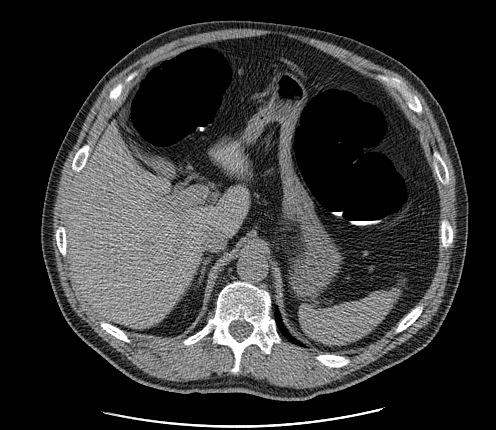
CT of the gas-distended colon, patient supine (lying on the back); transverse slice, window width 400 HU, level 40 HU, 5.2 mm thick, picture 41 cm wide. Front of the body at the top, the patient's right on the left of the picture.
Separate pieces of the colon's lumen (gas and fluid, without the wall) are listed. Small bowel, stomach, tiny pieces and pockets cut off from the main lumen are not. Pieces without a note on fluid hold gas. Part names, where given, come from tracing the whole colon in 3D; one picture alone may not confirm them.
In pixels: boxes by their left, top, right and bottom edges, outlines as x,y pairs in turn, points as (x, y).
Level: about 17 cm above the iliac crests. 2 separate pieces of colon lumen.
1. Right colic (hepatic) flexure, on the patient's right: (l=132, t=49, r=229, b=144); 5.3 cm wide.
2. Splenic flexure running into the transverse colon, on the patient's left: (l=295, t=92, r=403, b=224); 4.4 cm wide; under 5% fluid, tagged (490 HU), up to 5 mm deep, fluid at (l=352, t=219, r=376, b=224).
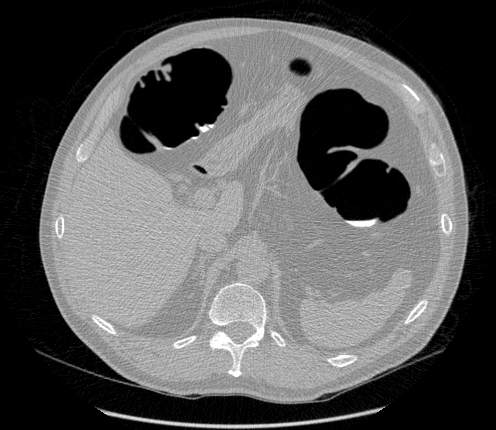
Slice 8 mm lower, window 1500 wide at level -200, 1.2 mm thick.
3 separate pieces of colon lumen.
1. Right colic (hepatic) flexure running into the ascending colon, on the patient's right: outline (192,49,211,50,229,65,226,104,220,105,222,110,213,122,195,122,198,134,175,146,167,146,150,131,139,128,154,149,132,151,122,141,120,127,124,117,129,116,128,105,136,84,144,88,142,77,150,71,157,81,161,79,160,71,164,80,170,82,172,64,162,63); 4.7 cm wide; gas-filled; some tagged residue lies along the wall.
2. Transverse colon, on the patient's left: (l=291, t=60, r=309, b=73); 1.0 cm wide.
3. Splenic flexure running into the transverse colon, on the patient's left: outline (339,89,352,90,383,110,387,130,379,143,368,148,351,144,328,148,327,154,350,151,356,155,333,183,367,159,386,164,386,173,397,170,409,188,403,211,384,221,376,216,374,223,367,226,347,222,327,202,321,193,324,189,315,189,309,183,297,159,306,106,318,94); 4.6 cm wide; a little fluid, tagged bright, near 780 HU, up to 8 mm deep, fluid at (l=347, t=217, r=375, b=226).
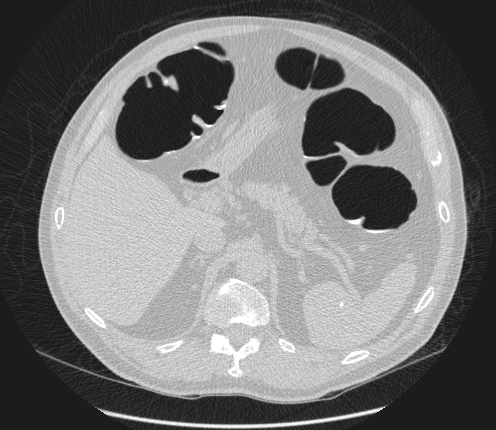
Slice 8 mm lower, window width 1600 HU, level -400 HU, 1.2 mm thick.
6 separate pieces of colon lumen.
1. Right colic (hepatic) flexure running into the ascending colon, on the patient's right: outline (192,49,223,64,229,62,232,67,226,97,212,106,222,112,213,123,193,113,190,119,202,131,196,134,191,130,190,139,179,148,151,158,130,156,120,147,116,134,118,118,126,103,123,97,140,77,151,88,150,73,155,73,163,86,177,92,176,77,163,74,158,63); 5.4 cm wide; gas, with bright residue at its wall.
2. Right colic (hepatic) flexure, near the midline: (l=199, t=43, r=223, b=54); 0.6 cm wide.
3. Transverse colon, on the patient's left: (l=276, t=48, r=343, b=88); 2.8 cm wide.
4. Transverse colon near the splenic flexure, on the patient's left: (l=302, t=88, r=394, b=155); 4.3 cm wide.
5. Splenic flexure, on the patient's left: (l=307, t=156, r=345, b=184); 2.0 cm wide.
6. Descending colon running into the splenic flexure, on the patient's left: (l=332, t=166, r=416, b=233); 4.5 cm wide; under 5% fluid, tagged (360 HU), up to 4 mm deep, fluid at (l=348, t=218, r=360, b=223) and (l=367, t=229, r=384, b=233).